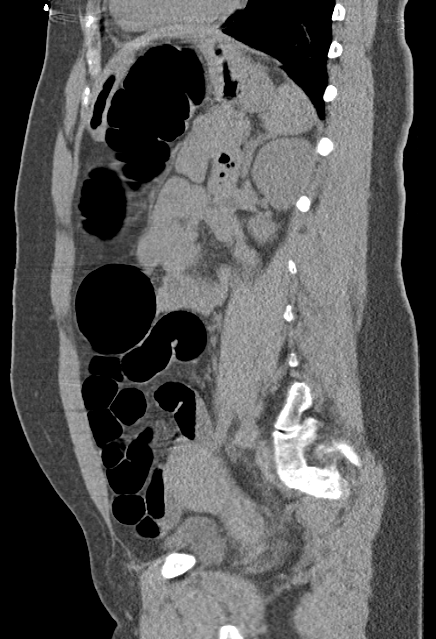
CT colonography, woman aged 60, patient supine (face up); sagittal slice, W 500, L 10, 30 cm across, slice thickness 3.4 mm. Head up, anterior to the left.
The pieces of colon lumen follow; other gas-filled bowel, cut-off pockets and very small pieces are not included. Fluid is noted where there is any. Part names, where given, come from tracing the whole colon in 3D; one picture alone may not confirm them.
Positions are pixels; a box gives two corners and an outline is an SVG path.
The plane lies 4 cm left of the midline. Colon lumen: 4 pieces.
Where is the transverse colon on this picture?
x1=77 y1=265 x2=154 y2=351, 5.3 cm wide; x1=81 y1=172 x2=122 y2=234, 2.6 cm wide; outline M160 48L188 52L195 58L202 94L196 101L185 89L182 92L187 115L180 119L181 133L171 140L156 135L155 140L165 144L167 155L151 176L135 178L130 176L132 164L121 157L129 152L114 148L107 140L109 129H122L110 125L109 111L115 94L128 90L125 80L139 59H147L150 50Z, 4.2 cm wide.
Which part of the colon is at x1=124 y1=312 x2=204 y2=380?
Sigmoid colon, 2.1 cm wide.